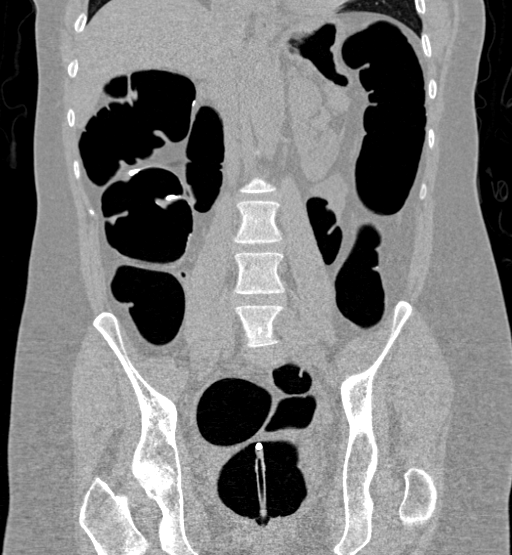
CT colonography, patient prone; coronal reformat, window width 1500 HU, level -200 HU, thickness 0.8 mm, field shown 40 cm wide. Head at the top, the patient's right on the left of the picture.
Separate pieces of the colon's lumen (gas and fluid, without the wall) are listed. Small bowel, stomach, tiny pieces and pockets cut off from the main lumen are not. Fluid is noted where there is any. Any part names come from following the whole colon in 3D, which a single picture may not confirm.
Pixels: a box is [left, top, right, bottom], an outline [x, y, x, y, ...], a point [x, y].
Colon lumen: 9 pieces.
1. Transverse colon running into the right colic (hepatic) flexure, on the patient's right: outline [151, 70, 179, 75, 193, 84, 187, 132, 173, 141, 162, 130, 154, 129, 152, 133, 164, 142, 162, 145, 153, 147, 148, 156, 135, 157, 132, 164, 119, 159, 114, 173, 97, 184, 89, 177, 81, 157, 82, 133, 100, 110, 111, 110, 110, 103, 127, 102, 133, 106, 138, 91, 132, 89, 131, 75]; 4.2 cm wide.
2. Ascending colon near the cecum, on the patient's right: [102, 168, 191, 262]; 4.2 cm wide; gas, with bright residue at its wall.
3. Right colic (hepatic) flexure, on the patient's right: [105, 77, 126, 96]; 1.4 cm wide.
4. Sigmoid colon, on the patient's right: [111, 266, 184, 344]; 3.9 cm wide.
5. Rectosigmoid region, near the midline: [197, 379, 270, 444]; 5.0 cm wide.
6. Rectum, near the midline: [218, 442, 259, 517]; 3.0 cm wide; gas, with bright residue at its wall.
7. Rectum, near the midline: [261, 441, 305, 516]; 3.0 cm wide; gas, with bright residue at its wall.
8. Descending colon near the sigmoid colon, on the patient's left: [335, 226, 383, 327]; 3.6 cm wide.
9. Left colic (splenic) flexure running into the transverse colon, on the patient's left: [342, 22, 425, 214]; 4.6 cm wide.